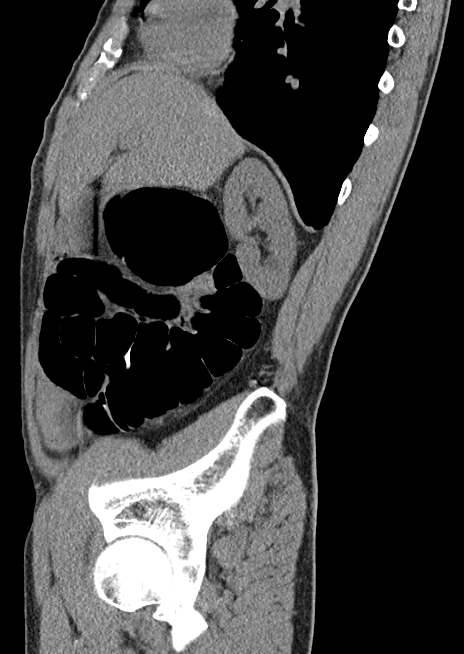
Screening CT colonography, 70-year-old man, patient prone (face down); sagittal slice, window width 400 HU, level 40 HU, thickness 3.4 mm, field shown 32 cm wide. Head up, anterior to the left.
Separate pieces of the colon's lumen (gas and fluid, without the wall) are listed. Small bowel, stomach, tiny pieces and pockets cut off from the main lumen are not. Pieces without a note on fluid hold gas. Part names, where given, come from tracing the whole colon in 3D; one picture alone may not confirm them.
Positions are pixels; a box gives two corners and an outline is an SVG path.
The plane lies 7 cm right of the midline. Colon lumen: 4 pieces.
1. Cecum: outline M98 405L101 406L105 416L114 428H106L104 430L103 428L92 426L88 423L86 418V409L88 407H97Z; 1.3 cm wide.
2. Ascending colon near the cecum: outline M239 283L248 285L258 296L257 313L241 316L257 323L254 341L244 346L223 335L226 342L240 350L239 355L230 368L214 373L200 353L198 359L209 383L203 384L187 367L188 375L201 388L196 397L183 401L176 389L175 405L150 417L141 412L136 425L123 416L124 427L118 424L107 388L122 360L124 371L132 368L131 351L139 325L164 324L163 350L168 352L173 348V329L196 336L200 332L195 324L198 316L214 313L205 301Z; 3.5 cm wide; gas-filled; some tagged residue lies along the wall.
3. Right colic (hepatic) flexure: x1=109 y1=190 x2=226 y2=283; 5.5 cm wide.
4. Ascending colon near the right colic (hepatic) flexure: x1=216 y1=256 x2=240 y2=287; 1.5 cm wide.